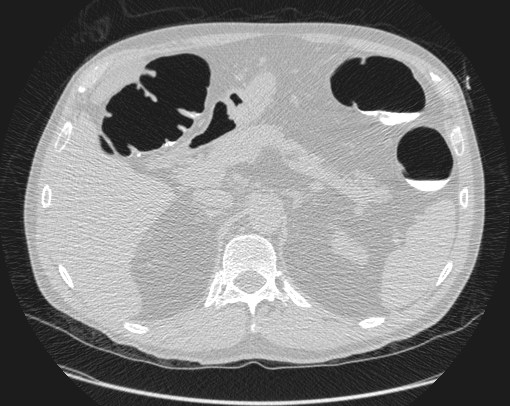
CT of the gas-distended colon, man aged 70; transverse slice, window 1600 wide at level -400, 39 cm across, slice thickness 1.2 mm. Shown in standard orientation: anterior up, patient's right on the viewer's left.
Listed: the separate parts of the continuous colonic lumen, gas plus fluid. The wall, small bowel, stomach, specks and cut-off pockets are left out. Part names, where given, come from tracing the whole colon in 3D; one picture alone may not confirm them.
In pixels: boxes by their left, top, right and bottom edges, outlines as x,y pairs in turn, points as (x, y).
Position: supine (face up), as the fluid layers on the posterior side.
Height: about 14 cm above the top of the iliac crests. 3 separate pieces of colon lumen.
Hepatic flexure, on the patient's right, at outline (181,54,197,56,207,64,209,78,203,109,177,107,192,122,188,127,176,125,182,133,176,139,165,137,160,146,147,150,128,143,129,153,120,153,102,128,104,118,113,115,106,106,131,84,157,102,156,95,140,77,157,75,155,69,146,67,150,62): 3.9 cm wide, gas, with bright residue at its wall. Transverse colon, on the patient's left, at (l=331, t=57, r=424, b=124): 4.5 cm wide, fluid fills about 10%, contrast-tagged, about 1060 HU, up to 13 mm deep, fluid at (l=363, t=108, r=419, b=124). Descending colon near the left colic (splenic) flexure, on the patient's left, at (l=397, t=127, r=452, b=190): 3.6 cm wide, 15% of it is fluid, tagged (1040 HU), up to 11 mm deep, fluid at (l=407, t=177, r=447, b=190).